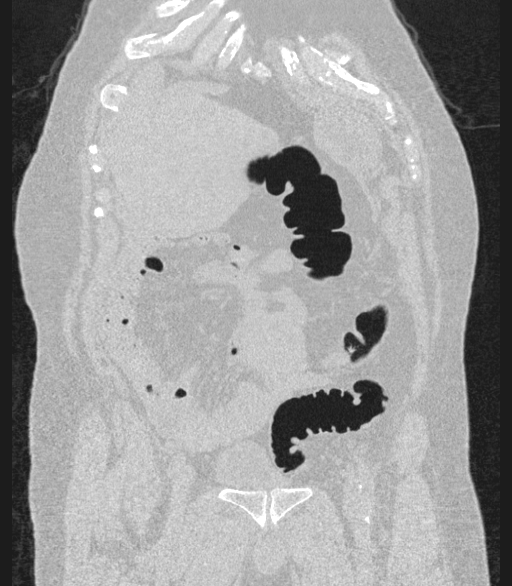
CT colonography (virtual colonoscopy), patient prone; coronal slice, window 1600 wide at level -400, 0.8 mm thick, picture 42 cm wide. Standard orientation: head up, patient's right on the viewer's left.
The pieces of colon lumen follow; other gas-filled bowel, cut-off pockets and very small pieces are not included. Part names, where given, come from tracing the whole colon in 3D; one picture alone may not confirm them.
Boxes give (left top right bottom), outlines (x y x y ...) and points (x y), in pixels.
Colon lumen: 3 pieces.
| Part | Side | Place | Width | Content |
| --- | --- | --- | --- | --- |
| transverse colon near the hepatic flexure | on the patient's left | outline (295 146 309 152 319 174 329 176 336 185 343 223 330 231 349 237 350 252 341 271 334 275 313 276 313 268 305 264 309 259 298 257 291 250 295 240 305 237 294 233 298 227 289 227 284 220 291 208 283 201 295 189 291 181 287 179 283 190 274 194 268 190 265 177 260 182 249 175 251 164 263 158 269 160) | 4.1 cm | no fluid |
| sigmoid colon | on the patient's left | outline (364 380 380 387 386 398 380 402 382 410 358 428 351 429 347 425 342 432 333 424 331 431 323 431 319 426 314 432 307 426 304 438 289 438 292 445 288 453 299 451 302 461 284 471 287 468 277 464 272 447 272 425 280 406 293 398 311 394 315 398 321 390 328 395 332 389 339 390 341 397 348 393 351 403 357 406 362 401 362 393 355 391 354 385) | 2.8 cm | filled with gas |
| transverse colon | on the patient's left | outline (381 308 384 313 383 331 367 352 353 360 352 356 357 350 356 347 358 348 359 345 353 345 349 341 349 345 346 346 345 337 347 333 349 332 362 345 365 345 366 339 357 329 357 317 360 314 369 313 374 310 376 311) | 2.0 cm | filled with gas |